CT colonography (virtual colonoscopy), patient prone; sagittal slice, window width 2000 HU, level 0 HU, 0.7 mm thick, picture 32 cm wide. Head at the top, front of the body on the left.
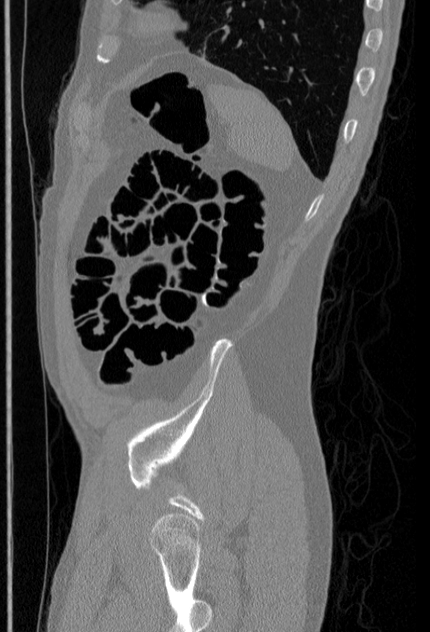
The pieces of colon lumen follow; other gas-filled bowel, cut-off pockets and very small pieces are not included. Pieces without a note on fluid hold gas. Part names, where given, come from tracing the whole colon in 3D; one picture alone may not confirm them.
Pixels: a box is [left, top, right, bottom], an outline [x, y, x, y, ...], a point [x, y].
The plane lies 11 cm left of the midline. Colon lumen: 3 pieces.
Sigmoid-descending junction at outline [166, 322, 176, 330, 187, 327, 192, 333, 192, 343, 169, 359, 162, 350, 159, 353, 162, 360, 153, 365, 137, 358, 134, 351, 125, 346, 123, 352, 132, 365, 125, 370, 129, 373, 128, 380, 106, 382, 101, 378, 106, 353, 131, 325, 141, 329, 153, 324, 153, 328, 157, 329]: 2.4 cm wide. Descending colon running into the splenic flexure at outline [174, 72, 185, 75, 185, 85, 199, 91, 202, 96, 208, 138, 191, 152, 184, 151, 182, 142, 167, 138, 150, 123, 161, 109, 157, 100, 147, 117, 131, 103, 133, 91]: 3.4 cm wide. Descending colon at outline [234, 170, 253, 181, 262, 195, 259, 202, 263, 211, 262, 222, 253, 223, 255, 229, 262, 231, 262, 249, 247, 253, 249, 258, 257, 259, 255, 269, 239, 281, 237, 289, 224, 304, 217, 306, 208, 303, 207, 294, 221, 293, 216, 284, 228, 286, 227, 281, 218, 276, 218, 271, 228, 266, 220, 259, 222, 232, 229, 224, 224, 217, 225, 207, 227, 203, 236, 204, 245, 197, 243, 193, 228, 197, 224, 192, 222, 178]: 2.5 cm wide, gas-filled; some tagged residue lies along the wall.